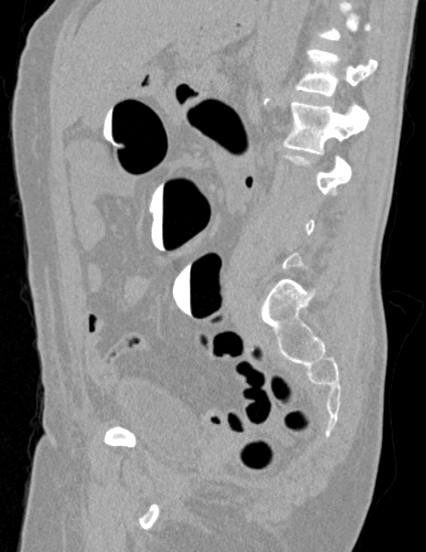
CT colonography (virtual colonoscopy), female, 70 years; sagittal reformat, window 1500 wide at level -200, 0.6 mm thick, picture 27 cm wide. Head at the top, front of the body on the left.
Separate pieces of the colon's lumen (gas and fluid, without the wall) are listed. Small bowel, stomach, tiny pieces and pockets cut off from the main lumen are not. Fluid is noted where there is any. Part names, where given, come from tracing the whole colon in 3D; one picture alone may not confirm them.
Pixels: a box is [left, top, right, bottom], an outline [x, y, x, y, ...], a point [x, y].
Patient prone (face down): fluid settles along the anterior wall.
The plane lies 2 cm left of the midline. The open lumen of the colon shows in 7 places.
| Part | Place | Width | Content |
| --- | --- | --- | --- |
| loop of colon | [104, 100, 166, 173] | 2.7 cm | about 10% fluid, contrast-tagged, about 930 HU, fluid at [104, 106, 117, 144] |
| loop of colon | [150, 179, 209, 249] | 3.4 cm | 20% of it is fluid, tagged (1080 HU), up to 10 mm deep, fluid at [150, 186, 165, 249] |
| loop of colon | [173, 254, 220, 317] | 2.8 cm | 30% of it is fluid, contrast-tagged, about 1070 HU, up to 12 mm deep, fluid at [173, 264, 192, 315] |
| loop of colon | outline [206, 100, 222, 102, 237, 115, 246, 141, 246, 145, 240, 153, 234, 153, 225, 148, 190, 122, 189, 110] | 2.2 cm | gas |
| rectum | [242, 442, 270, 468] | 1.5 cm | gas |
| loop of colon | [272, 378, 288, 399] | 0.9 cm | gas |
| loop of colon | [285, 412, 305, 428] | 0.9 cm | gas |